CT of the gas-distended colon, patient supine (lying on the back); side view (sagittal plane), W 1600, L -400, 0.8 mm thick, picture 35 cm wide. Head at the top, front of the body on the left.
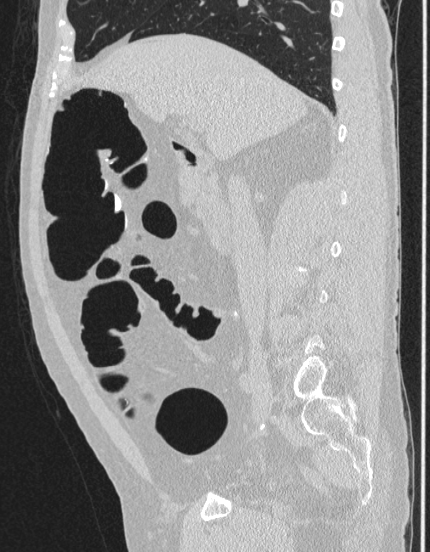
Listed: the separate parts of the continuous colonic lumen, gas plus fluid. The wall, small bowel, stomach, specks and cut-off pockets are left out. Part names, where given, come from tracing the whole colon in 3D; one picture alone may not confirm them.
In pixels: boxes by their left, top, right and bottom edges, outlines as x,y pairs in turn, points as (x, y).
The plane lies 5 cm right of the midline. 5 separate pieces of colon lumen.
| Part | Place | Width | Content |
| --- | --- | --- | --- |
| transverse colon running into the right colic (hepatic) flexure | outline (83,89,95,89,98,96,108,91,120,97,146,149,120,172,110,166,119,158,109,158,110,147,95,150,99,177,107,182,100,196,112,193,113,213,123,213,123,230,83,276,67,280,56,273,50,259,47,231,59,216,46,208,42,185,54,116,65,110,64,100,69,101) | 4.8 cm | gas-filled; some tagged residue lies along the wall |
| sigmoid colon | (l=81, t=281, r=140, b=366) | 3.7 cm | filled with gas |
| sigmoid colon | (l=101, t=376, r=126, b=391) | 1.3 cm | gas only |
| ascending colon near the right colic (hepatic) flexure | (l=123, t=164, r=145, b=187) | 1.4 cm | filled with gas |
| sigmoid colon | (l=156, t=388, r=226, b=454) | 5.2 cm | filled with gas |